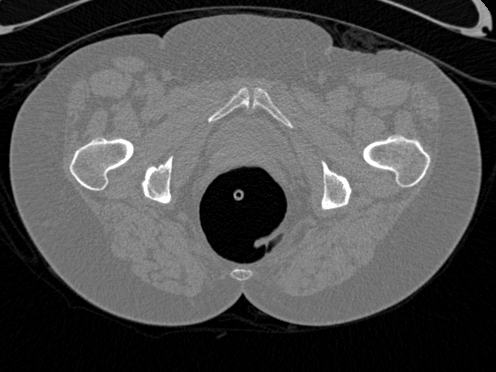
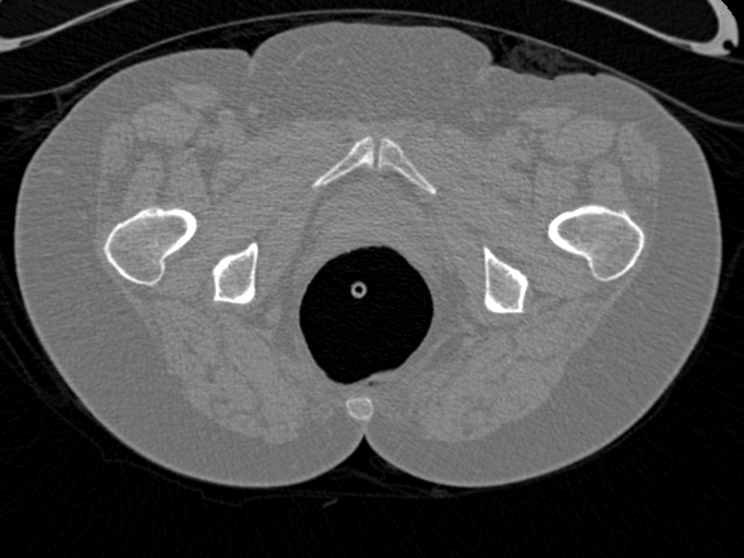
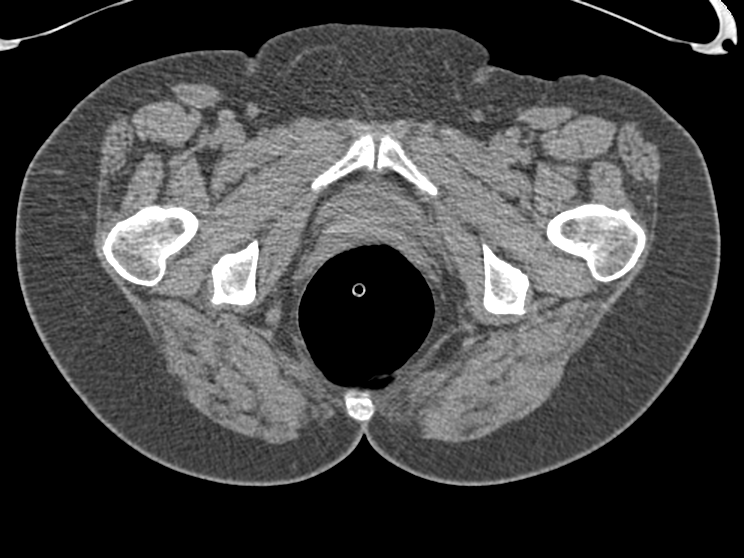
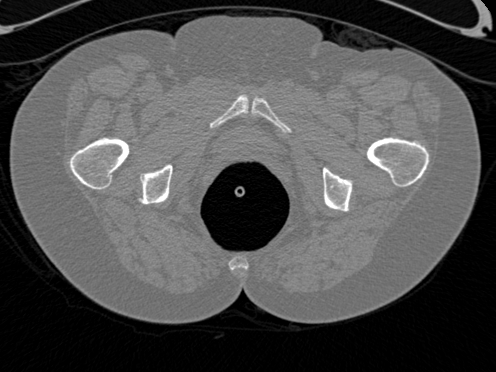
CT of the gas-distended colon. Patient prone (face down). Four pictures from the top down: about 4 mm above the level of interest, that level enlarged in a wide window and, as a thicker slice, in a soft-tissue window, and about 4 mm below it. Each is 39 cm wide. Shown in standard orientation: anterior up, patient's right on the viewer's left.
Level: about 16 cm below the iliac crests.
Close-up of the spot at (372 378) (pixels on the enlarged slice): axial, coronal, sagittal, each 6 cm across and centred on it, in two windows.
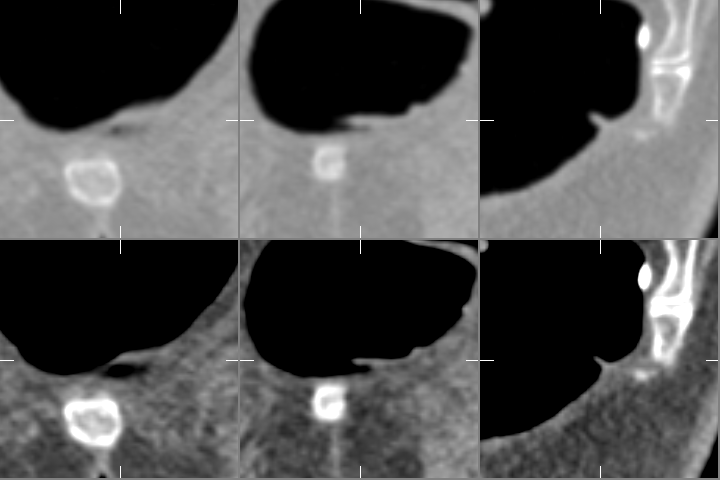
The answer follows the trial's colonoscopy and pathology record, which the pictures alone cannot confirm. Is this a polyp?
No polyp was recorded on CT colonography or optical colonoscopy, so a look-alike is likely.